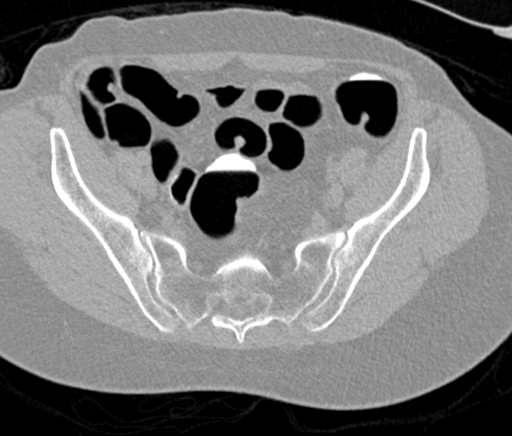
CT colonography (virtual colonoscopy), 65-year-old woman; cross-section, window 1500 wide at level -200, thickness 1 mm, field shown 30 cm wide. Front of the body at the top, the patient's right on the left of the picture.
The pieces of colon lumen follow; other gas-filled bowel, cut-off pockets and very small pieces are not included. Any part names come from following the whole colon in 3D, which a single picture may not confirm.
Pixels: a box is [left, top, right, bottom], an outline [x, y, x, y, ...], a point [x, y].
The fluid lies against the anterior wall of the bowel, so the patient is prone (face down).
Level: about 7 cm below the iliac crests. 2 separate pieces of colon lumen.
Sigmoid colon, near the midline, at outline [227, 154, 237, 154, 250, 161, 254, 166, 257, 184, 248, 196, 235, 197, 231, 229, 223, 234, 211, 235, 200, 227, 193, 216, 191, 201, 207, 168]: 2.6 cm wide, fluid fills about 20%, tagged (870 HU), up to 12 mm deep, fluid at [206, 154, 255, 173]. Sigmoid colon, on the patient's left, at [337, 73, 396, 135]: 2.2 cm wide, 10% of it is fluid, tagged (790 HU), up to 5 mm deep, fluid at [348, 73, 383, 81].
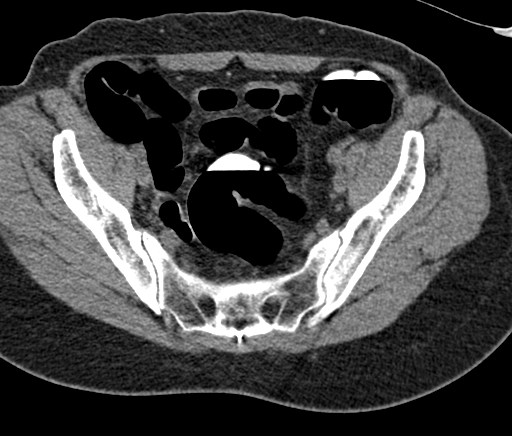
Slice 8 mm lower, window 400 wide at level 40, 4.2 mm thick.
2 separate pieces of colon lumen.
Sigmoid colon near the rectum, near the midline, at outline [227, 155, 241, 155, 269, 169, 296, 203, 294, 212, 280, 211, 235, 187, 229, 188, 237, 210, 256, 214, 276, 231, 277, 247, 267, 257, 257, 259, 208, 244, 192, 224, 189, 199, 193, 188, 212, 164]: 2.8 cm wide, 10% of it is fluid, tagged bright, near 820 HU, up to 11 mm deep, fluid at [206, 155, 269, 173]. Sigmoid colon, on the patient's left, at [318, 71, 389, 126]: 2.9 cm wide, about 15% fluid, tagged bright, near 820 HU, up to 7 mm deep, fluid at [325, 71, 379, 82].
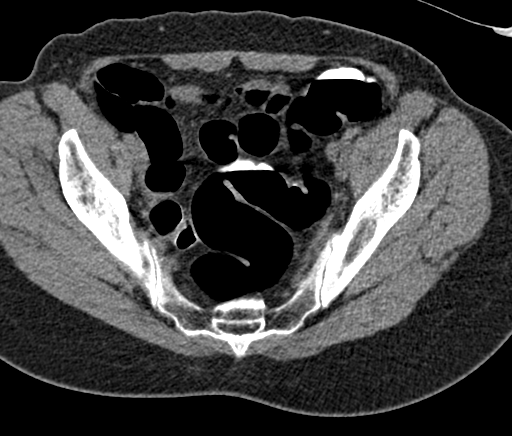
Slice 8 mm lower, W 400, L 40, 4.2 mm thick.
Colon lumen: 4 pieces.
Upper rectum or lowest sigmoid colon, near the midline, at outline [216, 176, 237, 204, 275, 224, 290, 243, 287, 257, 275, 276, 231, 294, 212, 292, 195, 272, 197, 263, 209, 257, 231, 259, 246, 270, 252, 268, 247, 256, 210, 245, 196, 227, 195, 198, 205, 183]: 2.9 cm wide, filled with gas. Sigmoid colon, near the midline, at outline [244, 161, 271, 167, 287, 190, 296, 188, 303, 196, 310, 193, 309, 181, 323, 185, 328, 199, 321, 212, 309, 223, 293, 226, 250, 201, 235, 186, 228, 176, 229, 172, 223, 171, 236, 162]: 2.3 cm wide, fluid fills about 15%, tagged (520 HU), up to 8 mm deep, fluid at [223, 161, 273, 173]. Sigmoid colon, on the patient's left, at outline [343, 68, 354, 69, 373, 81, 377, 103, 372, 113, 352, 119, 347, 112, 335, 108, 332, 115, 339, 123, 334, 130, 327, 132, 309, 129, 292, 117, 296, 103, 307, 98, 320, 75]: 2.4 cm wide, 15% of it is fluid, tagged bright, near 820 HU, up to 11 mm deep, fluid at [318, 68, 373, 85]. Sigmoid colon, on the patient's left, at [292, 132, 306, 146]: 0.6 cm wide, no fluid.